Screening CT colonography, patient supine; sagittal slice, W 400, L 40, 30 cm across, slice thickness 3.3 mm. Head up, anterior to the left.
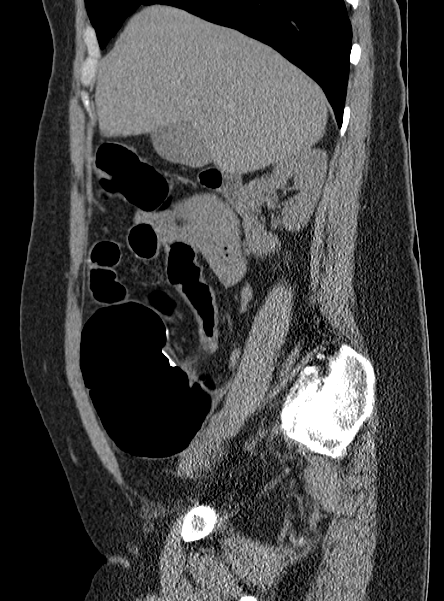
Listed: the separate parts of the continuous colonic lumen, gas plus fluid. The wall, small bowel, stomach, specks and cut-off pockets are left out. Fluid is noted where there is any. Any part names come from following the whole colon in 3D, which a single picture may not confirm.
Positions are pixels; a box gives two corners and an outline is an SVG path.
The plane lies 5 cm right of the midline. The open lumen of the colon shows in 3 places.
1. Cecum: x1=81 y1=304 x2=207 y2=455; 6.0 cm wide; gas, with bright residue at its wall.
2. Right colic (hepatic) flexure: outline M105 145L126 149L140 164L150 167L163 179L166 193L152 209H145L136 201L130 200L118 184L121 181L114 183L115 173L97 164L98 152Z; 2.4 cm wide.
3. Upper cecum or lowest ascending colon: x1=153 y1=297 x2=167 y2=309; 0.6 cm wide.